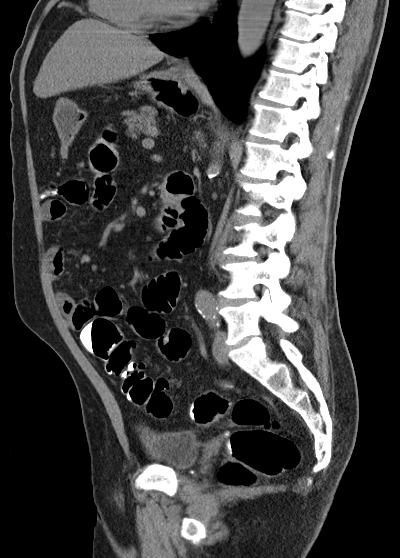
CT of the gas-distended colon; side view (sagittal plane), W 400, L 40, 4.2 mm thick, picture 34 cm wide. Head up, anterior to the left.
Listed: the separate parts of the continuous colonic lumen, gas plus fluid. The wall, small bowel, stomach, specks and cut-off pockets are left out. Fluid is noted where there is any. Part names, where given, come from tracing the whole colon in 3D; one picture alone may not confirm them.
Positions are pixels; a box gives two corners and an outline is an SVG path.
Patient prone: fluid settles along the anterior wall.
The plane lies 1 cm left of the midline. Colon lumen: 11 pieces.
| Part | Place | Width | Content |
| --- | --- | --- | --- |
| transverse colon | outline M72 182H78L81 184L82 193L85 198L82 202L79 203L72 201L68 199L62 192L59 191L68 183Z | 1.5 cm | gas |
| sigmoid colon | x1=81 y1=319 x2=115 y2=356 | 2.4 cm | 25% of it is fluid, tagged (1210 HU), up to 11 mm deep, fluid at x1=81 y1=323 x2=93 y2=350 |
| sigmoid colon | outline M124 344L128 345V348L125 352L128 357L127 361L117 372L115 371L116 369L114 367H110L108 369L107 368L114 360L113 354Z | 1.1 cm | gas, with bright residue at its wall |
| sigmoid colon | x1=123 y1=374 x2=142 y2=391 | 0.5 cm | gas |
| sigmoid colon | outline M147 379L151 381V388L142 400V402L139 403L134 400L130 394V391L137 383L143 382Z | 1.3 cm | gas |
| sigmoid colon | x1=149 y1=393 x2=171 y2=415 | 1.5 cm | gas |
| sigmoid colon | x1=155 y1=379 x2=168 y2=391 | 0.7 cm | gas |
| sigmoid colon | outline M211 395L223 401L225 404V408L222 411L216 409L209 420H198L196 417V413L193 410L195 408V403L197 400L207 398Z | 1.7 cm | gas, with bright residue at its wall |
| rectum | x1=223 y1=466 x2=252 y2=483 | 1.3 cm | gas |
| rectum near the sigmoid colon | x1=232 y1=431 x2=297 y2=473 | 3.1 cm | gas |
| sigmoid colon | x1=233 y1=401 x2=267 y2=423 | 2.0 cm | gas |